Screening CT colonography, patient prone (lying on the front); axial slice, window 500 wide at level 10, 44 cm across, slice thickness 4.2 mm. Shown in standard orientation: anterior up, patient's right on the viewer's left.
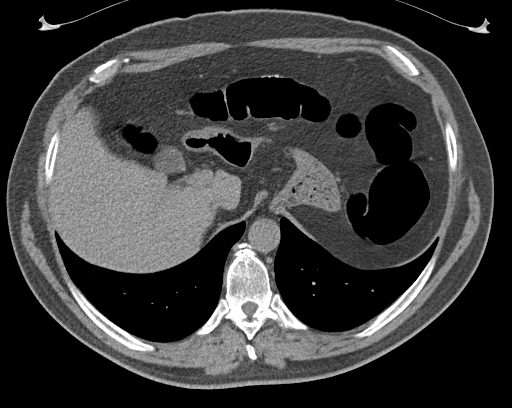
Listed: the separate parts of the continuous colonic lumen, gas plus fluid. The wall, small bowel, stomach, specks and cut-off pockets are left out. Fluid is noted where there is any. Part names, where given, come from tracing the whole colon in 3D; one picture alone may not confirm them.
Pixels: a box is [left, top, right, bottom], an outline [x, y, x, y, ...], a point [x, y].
The slice lies about 20 cm above the iliac crests. The open lumen of the colon shows in 6 places.
1. Loop of colon, on the patient's right: [137, 137, 150, 148]; 0.7 cm wide.
2. Loop of colon, on the patient's right: [193, 93, 226, 117]; 1.7 cm wide.
3. Loop of colon, near the midline: [227, 78, 327, 119]; 3.2 cm wide.
4. Loop of colon, on the patient's left: [339, 117, 356, 134]; 1.3 cm wide.
5. Loop of colon, on the patient's left: outline [407, 163, 420, 171, 427, 188, 427, 201, 415, 221, 402, 233, 390, 241, 377, 242, 355, 227, 349, 212, 350, 201, 353, 197, 363, 198, 364, 206, 359, 218, 364, 218, 371, 209, 370, 193, 375, 180, 382, 177, 385, 169]; 4.6 cm wide.
6. Loop of colon, on the patient's left: [367, 105, 414, 162]; 3.0 cm wide.
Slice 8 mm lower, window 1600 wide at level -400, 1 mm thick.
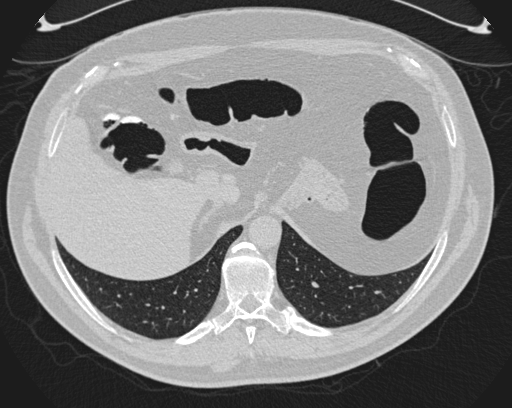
The open lumen of the colon shows in 5 places.
1. Loop of colon, on the patient's right: outline [107, 115, 122, 118, 135, 117, 140, 119, 147, 129, 156, 131, 163, 140, 163, 150, 159, 154, 145, 155, 149, 159, 156, 160, 146, 167, 138, 167, 134, 171, 127, 170, 124, 164, 128, 158, 124, 156, 120, 160, 115, 157, 113, 143, 105, 147, 101, 145, 109, 133, 118, 126, 118, 123, 114, 121, 106, 127, 104, 118]; 3.1 cm wide; about 10% fluid, tagged (390 HU), up to 9 mm deep, fluid at [104, 115, 141, 125].
2. Loop of colon, on the patient's right: [160, 89, 173, 101]; 0.9 cm wide.
3. Loop of colon, across the midline: [187, 79, 301, 124]; 3.1 cm wide.
4. Loop of colon, on the patient's left: [362, 162, 425, 239]; 4.6 cm wide.
5. Loop of colon, on the patient's left: [364, 101, 418, 165]; 3.0 cm wide.
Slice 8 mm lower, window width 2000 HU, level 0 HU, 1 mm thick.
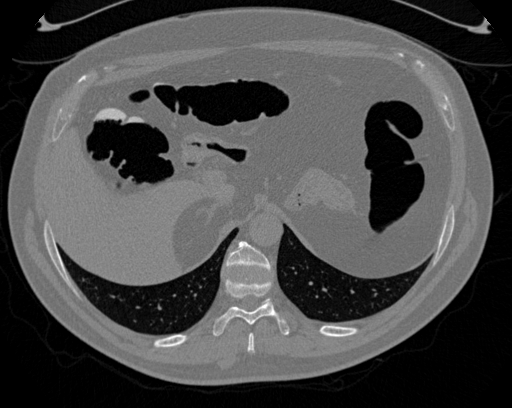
4 separate pieces of colon lumen.
1. Loop of colon, on the patient's right: outline [105, 109, 116, 109, 129, 117, 140, 118, 144, 124, 163, 134, 167, 150, 158, 152, 157, 156, 170, 162, 172, 173, 153, 182, 137, 182, 132, 174, 123, 177, 119, 173, 127, 162, 125, 158, 116, 167, 111, 164, 112, 149, 107, 157, 94, 158, 87, 140, 94, 129, 95, 117]; 3.6 cm wide; fluid fills about 10%, tagged (420 HU), up to 15 mm deep, fluid at [95, 109, 143, 125].
2. Loop of colon, on the patient's right: [130, 91, 148, 101]; 0.8 cm wide.
3. Loop of colon, near the midline: [154, 80, 288, 124]; 3.4 cm wide; gas-filled; some tagged residue lies along the wall.
4. Loop of colon, on the patient's left: [365, 101, 423, 231]; 4.1 cm wide.